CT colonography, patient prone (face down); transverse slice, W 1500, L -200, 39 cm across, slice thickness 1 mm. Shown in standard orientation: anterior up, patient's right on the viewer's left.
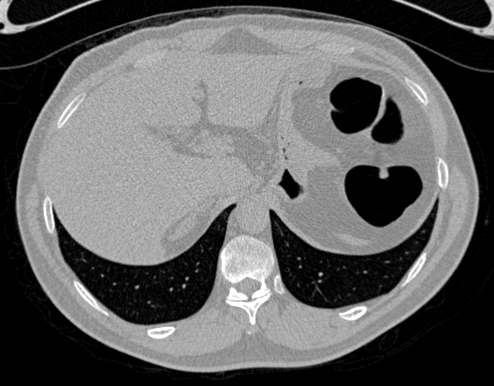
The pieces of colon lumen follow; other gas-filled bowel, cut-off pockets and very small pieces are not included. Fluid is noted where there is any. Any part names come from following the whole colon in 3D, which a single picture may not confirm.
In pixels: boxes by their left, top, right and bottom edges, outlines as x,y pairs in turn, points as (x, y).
Height: about 20 cm above the top of the iliac crests. Colon lumen: 3 pieces.
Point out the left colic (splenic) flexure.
Descending colon running into the left colic (splenic) flexure, on the patient's left, (l=345, t=166, r=421, b=226), 3.6 cm wide; on the patient's left, outline (389,99,396,106,402,126,400,128,402,131,400,136,394,140,395,141,381,142,373,138,372,132,374,127,384,116,387,108,386,104), 1.9 cm wide.
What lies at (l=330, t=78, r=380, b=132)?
Transverse colon near the left colic (splenic) flexure, 3.3 cm wide.